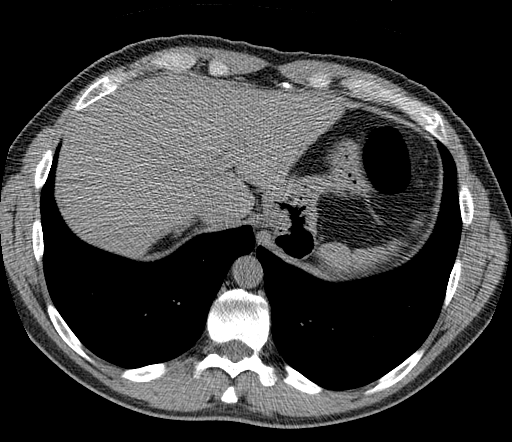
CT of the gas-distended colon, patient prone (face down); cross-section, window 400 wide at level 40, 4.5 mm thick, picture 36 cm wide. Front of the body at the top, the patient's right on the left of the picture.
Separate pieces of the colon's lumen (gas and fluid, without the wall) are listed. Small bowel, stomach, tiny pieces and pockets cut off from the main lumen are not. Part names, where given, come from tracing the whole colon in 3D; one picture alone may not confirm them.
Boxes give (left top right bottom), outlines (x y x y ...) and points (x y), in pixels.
Height: about 18 cm above the top of the iliac crests. One piece of colon lumen.
1. Splenic flexure, on the patient's left: (365 129 407 191); 2.9 cm wide; no fluid.